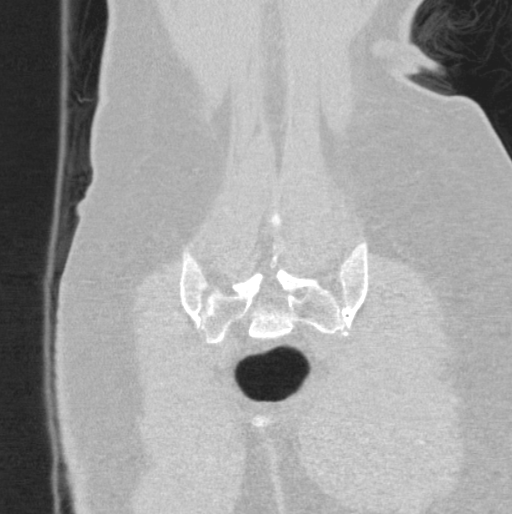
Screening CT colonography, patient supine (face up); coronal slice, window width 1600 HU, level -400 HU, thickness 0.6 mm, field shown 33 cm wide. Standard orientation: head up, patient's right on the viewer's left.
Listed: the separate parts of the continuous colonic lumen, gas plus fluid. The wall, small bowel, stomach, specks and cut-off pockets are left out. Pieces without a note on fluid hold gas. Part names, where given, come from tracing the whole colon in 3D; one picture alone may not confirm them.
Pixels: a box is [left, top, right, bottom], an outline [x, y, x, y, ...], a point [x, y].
Colon lumen: one piece.
1. Rectum near the sigmoid colon, near the midline: [237, 348, 306, 399]; 2.9 cm wide.